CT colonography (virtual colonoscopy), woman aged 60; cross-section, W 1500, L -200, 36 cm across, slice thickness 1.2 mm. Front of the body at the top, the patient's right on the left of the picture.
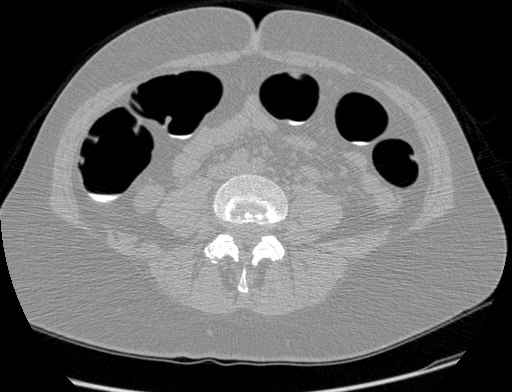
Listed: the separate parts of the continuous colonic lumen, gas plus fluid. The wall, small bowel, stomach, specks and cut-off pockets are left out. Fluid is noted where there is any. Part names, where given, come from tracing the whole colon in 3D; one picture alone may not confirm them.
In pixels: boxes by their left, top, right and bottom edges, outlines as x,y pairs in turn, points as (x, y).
The fluid lies against the back wall of the bowel, so the patient is supine (lying on the back).
Level: at the top of the iliac crests. Colon lumen: 5 pieces.
1. Ascending colon, on the patient's right: (l=79, t=108, r=152, b=201); 3.7 cm wide; fluid fills about 5%, tagged bright, near 680 HU, up to 8 mm deep, fluid at (l=89, t=191, r=119, b=201).
2. Transverse colon, on the patient's right: (l=132, t=71, r=221, b=134); 3.4 cm wide; gas, with bright residue at its wall.
3. Transverse colon, on the patient's left: (l=260, t=73, r=318, b=120); 2.9 cm wide; gas, with bright residue at its wall.
4. Transverse colon, on the patient's left: (l=336, t=93, r=387, b=144); 3.3 cm wide.
5. Descending colon, on the patient's left: (l=373, t=139, r=417, b=186); 2.5 cm wide.